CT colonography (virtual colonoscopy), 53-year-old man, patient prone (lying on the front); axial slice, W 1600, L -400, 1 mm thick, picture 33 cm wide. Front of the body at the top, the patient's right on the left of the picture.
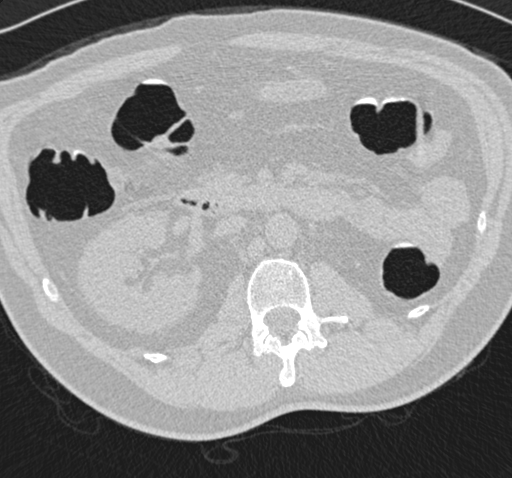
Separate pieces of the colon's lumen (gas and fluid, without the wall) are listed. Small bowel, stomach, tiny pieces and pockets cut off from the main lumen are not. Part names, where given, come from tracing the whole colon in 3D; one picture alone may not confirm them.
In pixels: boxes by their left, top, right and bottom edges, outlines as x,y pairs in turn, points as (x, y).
The slice lies about 9 cm above the top of the iliac crests. The open lumen of the colon shows in 5 places.
Right colic (hepatic) flexure running into the ascending colon, on the patient's right, at (l=27, t=150, r=113, b=219): 3.3 cm wide, filled with gas. Transverse colon near the right colic (hepatic) flexure, on the patient's right, at outline (149,79,164,81,184,114,150,140,135,136,141,145,133,149,126,148,115,140,112,127,126,100,134,96,138,86): 3.0 cm wide, 5% of it is fluid, contrast-tagged, about 490 HU, up to 4 mm deep, fluid at (l=143, t=79, r=165, b=85). Transverse colon near the right colic (hepatic) flexure, on the patient's right, at (l=169, t=121, r=193, b=141): 0.9 cm wide, gas-filled, no fluid. Transverse colon, on the patient's left, at (l=351, t=98, r=415, b=153): 2.6 cm wide, 10% of it is fluid, tagged bright, near 600 HU, up to 5 mm deep, fluid at (l=357, t=98, r=376, b=105) and (l=383, t=98, r=405, b=105). Descending colon, on the patient's left, at (l=383, t=248, r=438, b=297): 2.8 cm wide, gas-filled, no fluid.